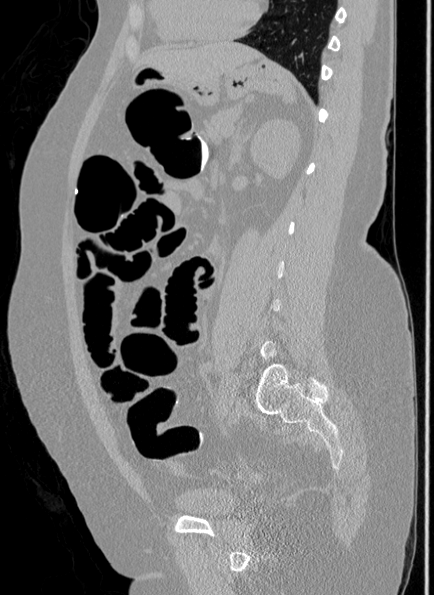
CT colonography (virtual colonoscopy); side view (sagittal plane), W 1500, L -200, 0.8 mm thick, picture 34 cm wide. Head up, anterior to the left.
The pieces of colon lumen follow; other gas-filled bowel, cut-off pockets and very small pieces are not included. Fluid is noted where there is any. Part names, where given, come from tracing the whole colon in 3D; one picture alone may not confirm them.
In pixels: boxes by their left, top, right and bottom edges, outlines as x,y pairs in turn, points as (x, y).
Position: supine (lying on the back), as the fluid layers on the back side.
The plane lies 4 cm left of the midline. 4 separate pieces of colon lumen.
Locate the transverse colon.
(l=75, t=156, r=135, b=231), 4.0 cm wide; outline (157,89,177,95,182,104,176,104,174,109,188,115,190,127,177,137,180,140,195,137,205,142,207,158,201,172,187,177,169,174,151,152,151,147,141,144,132,135,126,122,129,104,142,93), 3.9 cm wide, fluid fills about 5%, tagged (700 HU), up to 7 mm deep, fluid at (l=199, t=139, r=207, b=170).
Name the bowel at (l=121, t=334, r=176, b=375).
Sigmoid colon near the descending colon, 3.1 cm wide.
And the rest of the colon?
Sigmoid colon, outline (160,388,173,392,174,402,168,417,155,424,155,434,159,436,167,430,187,426,201,433,202,440,198,441,195,449,164,458,152,458,144,456,138,450,127,420,129,409,135,403), 2.3 cm wide, almost all gas.